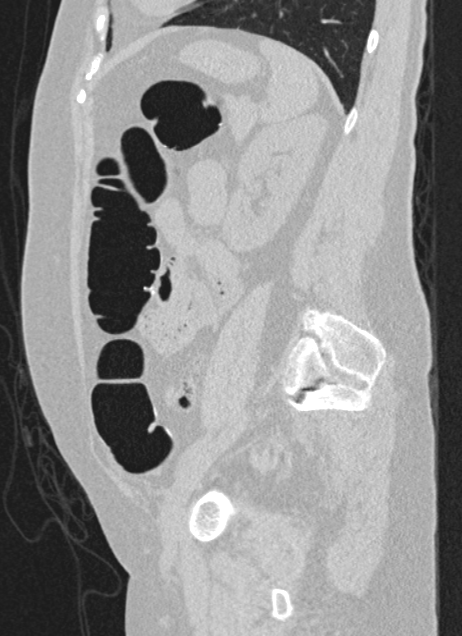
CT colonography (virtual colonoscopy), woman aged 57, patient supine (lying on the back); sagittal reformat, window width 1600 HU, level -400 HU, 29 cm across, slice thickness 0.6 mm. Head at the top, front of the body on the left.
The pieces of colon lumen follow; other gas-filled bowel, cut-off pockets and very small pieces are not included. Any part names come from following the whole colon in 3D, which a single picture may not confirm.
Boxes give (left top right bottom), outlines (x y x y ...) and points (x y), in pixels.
The plane lies 6 cm left of the midline. Colon lumen: 7 pieces.
Transverse colon at (88 187 159 333): 3.9 cm wide, gas-filled, no fluid. Sigmoid colon near the descending colon at (92 384 171 472): 3.5 cm wide, no fluid. Transverse colon at (97 159 118 174): 1.0 cm wide, filled with gas. Sigmoid-descending junction at (98 340 142 378): 2.4 cm wide, gas only. Transverse colon at (99 179 124 188): 0.5 cm wide, filled with gas. Descending colon near the splenic flexure at (122 128 165 201): 2.1 cm wide, gas only. Splenic flexure at (141 81 220 150): 3.1 cm wide, filled with gas.